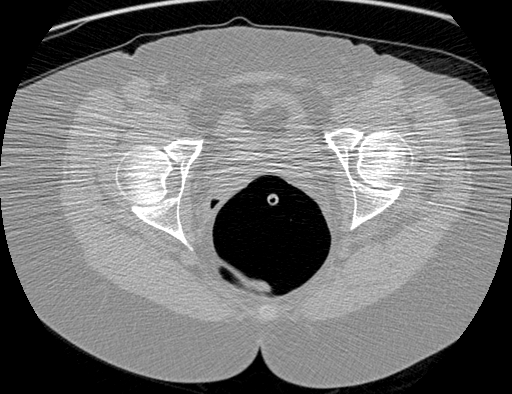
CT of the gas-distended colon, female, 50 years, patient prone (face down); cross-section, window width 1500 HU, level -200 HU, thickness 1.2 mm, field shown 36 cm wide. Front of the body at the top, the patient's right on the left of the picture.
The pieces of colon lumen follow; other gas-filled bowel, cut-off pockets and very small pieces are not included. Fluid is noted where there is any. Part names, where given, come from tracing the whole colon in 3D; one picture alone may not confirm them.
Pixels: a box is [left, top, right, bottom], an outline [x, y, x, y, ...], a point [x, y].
Level: about 12 cm below the top of the iliac crests. Colon lumen: one piece.
1. Rectum, near the midline: [213, 175, 330, 294]; 6.9 cm wide.
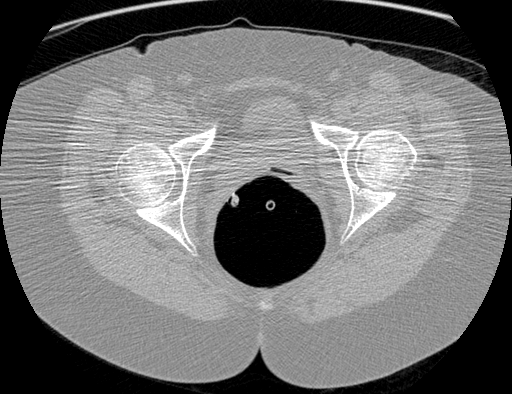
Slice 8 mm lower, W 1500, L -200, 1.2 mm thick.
One piece of colon lumen.
1. Rectum, near the midline: [214, 176, 324, 286]; 6.6 cm wide; gas, with bright residue at its wall.
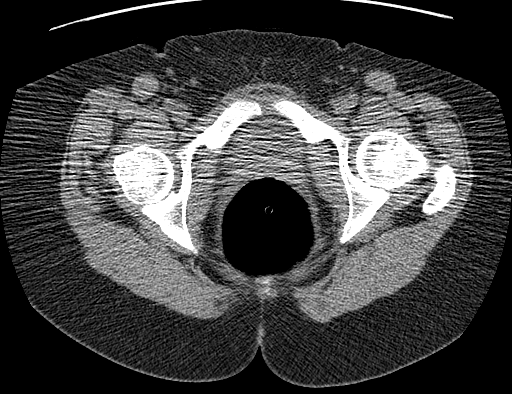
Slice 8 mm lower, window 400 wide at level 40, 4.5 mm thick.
The open lumen of the colon shows in one place.
1. Rectum, near the midline: [225, 181, 308, 271]; 5.7 cm wide.